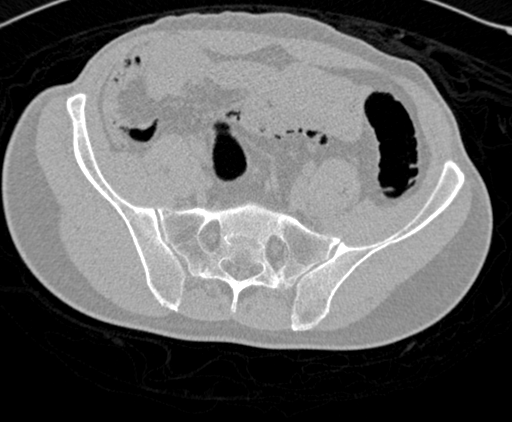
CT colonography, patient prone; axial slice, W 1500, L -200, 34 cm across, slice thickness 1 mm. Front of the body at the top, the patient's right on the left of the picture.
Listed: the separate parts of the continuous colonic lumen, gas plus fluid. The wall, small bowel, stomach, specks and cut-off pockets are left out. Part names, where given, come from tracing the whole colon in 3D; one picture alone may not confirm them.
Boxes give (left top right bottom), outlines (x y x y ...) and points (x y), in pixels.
The slice lies about 7 cm below the iliac crests. Colon lumen: 2 pieces.
Sigmoid colon, near the midline, at (214 132 245 179): 2.0 cm wide, gas-filled, no fluid. Sigmoid colon, on the patient's left, at outline (373 93 388 94 399 102 413 128 416 160 410 162 408 168 416 168 417 171 407 179 406 188 396 196 387 195 395 188 391 185 382 186 379 180 381 143 365 111 365 103): 2.4 cm wide, gas only.